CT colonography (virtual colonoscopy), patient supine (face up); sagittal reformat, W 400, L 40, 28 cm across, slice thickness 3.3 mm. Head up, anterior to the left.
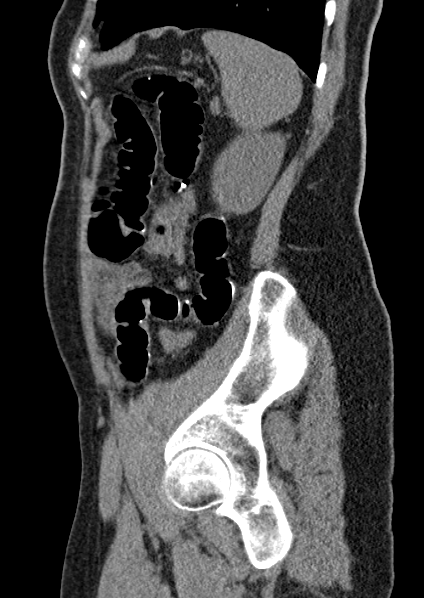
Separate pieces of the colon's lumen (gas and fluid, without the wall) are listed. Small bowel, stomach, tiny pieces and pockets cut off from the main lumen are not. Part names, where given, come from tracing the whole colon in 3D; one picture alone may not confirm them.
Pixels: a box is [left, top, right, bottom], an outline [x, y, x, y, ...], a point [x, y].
The plane lies 7 cm left of the midline. Colon lumen: 7 pieces.
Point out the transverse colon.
Outline [108, 211, 111, 211, 114, 216, 115, 226, 120, 238, 125, 239, 131, 235, 141, 238, 141, 241, 131, 251, 119, 259, 111, 259, 106, 255, 95, 252, 90, 243, 91, 225, 94, 221, 102, 218], 1.9 cm wide, no fluid; outline [118, 100, 129, 101, 136, 108, 154, 145, 152, 168, 144, 174, 148, 180, 146, 192, 142, 194, 146, 201, 145, 207, 134, 219, 141, 228, 127, 223, 115, 200, 116, 194, 125, 190, 119, 186, 123, 171, 133, 169, 130, 164, 121, 162, 121, 153, 135, 152, 133, 147, 125, 146, 134, 140, 132, 136, 127, 135, 123, 140, 118, 138, 116, 126, 119, 118, 115, 112], 1.7 cm wide, gas-filled, no fluid.
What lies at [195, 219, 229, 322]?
Sigmoid colon, 1.9 cm wide, no fluid.
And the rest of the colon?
Sigmoid colon, [117, 292, 145, 320], 1.4 cm wide, no fluid.
Sigmoid colon, [118, 327, 146, 376], 1.5 cm wide, filled with gas.
Descending colon running into the splenic flexure, outline [160, 79, 190, 86, 195, 95, 190, 102, 200, 109, 202, 115, 201, 122, 196, 123, 200, 131, 195, 135, 198, 141, 192, 167, 184, 175, 171, 173, 166, 163, 170, 154, 163, 144, 163, 109, 160, 106, 166, 93, 164, 86, 155, 89, 152, 99, 137, 88, 148, 81], 2.3 cm wide, gas-filled, no fluid.
Sigmoid colon, [150, 292, 176, 317], 1.4 cm wide, gas-filled, no fluid.